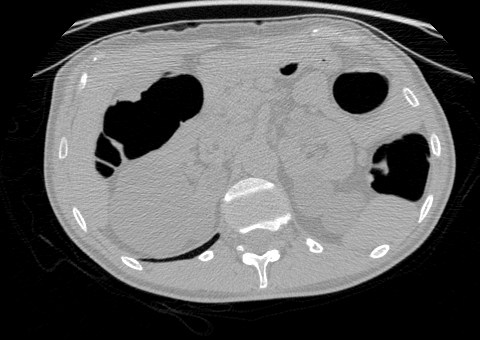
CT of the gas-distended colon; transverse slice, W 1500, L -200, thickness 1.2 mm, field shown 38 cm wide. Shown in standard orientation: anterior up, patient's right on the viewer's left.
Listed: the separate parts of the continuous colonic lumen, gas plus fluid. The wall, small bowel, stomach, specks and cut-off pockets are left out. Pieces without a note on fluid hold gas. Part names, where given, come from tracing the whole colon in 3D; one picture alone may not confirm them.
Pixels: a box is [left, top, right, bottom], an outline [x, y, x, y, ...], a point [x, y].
Patient prone (face down): fluid settles along the anterior wall.
Level: about 14 cm above the iliac crests. The open lumen of the colon shows in 5 places.
Right colic (hepatic) flexure running into the ascending colon, on the patient's right, at outline [101, 133, 118, 152, 120, 159, 118, 165, 115, 165, 96, 155, 95, 153, 97, 149, 97, 141]: 1.3 cm wide. Ascending colon near the right colic (hepatic) flexure, on the patient's right, at [96, 162, 112, 176]: 0.8 cm wide. Right colic (hepatic) flexure, on the patient's right, at outline [180, 75, 192, 76, 199, 82, 200, 108, 191, 117, 179, 120, 160, 146, 129, 158, 124, 145, 104, 132, 105, 114, 117, 104, 113, 99, 124, 94, 134, 103, 161, 78]: 3.9 cm wide, a little fluid, not tagged, about 40 HU, up to 8 mm deep, fluid at [113, 94, 132, 103]. Transverse colon, on the patient's left, at [333, 66, 387, 113]: 3.6 cm wide, about 10% fluid, untagged (60 HU), up to 6 mm deep, fluid at [346, 66, 378, 73]. Descending colon, on the patient's left, at [371, 134, 429, 200]: 3.0 cm wide.